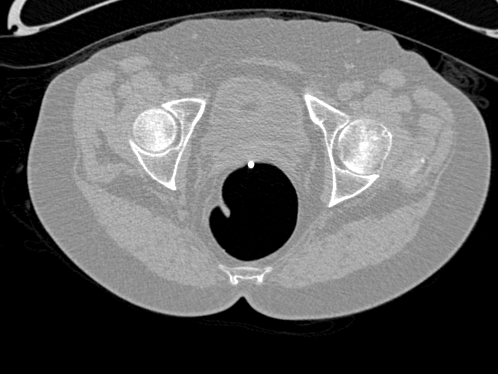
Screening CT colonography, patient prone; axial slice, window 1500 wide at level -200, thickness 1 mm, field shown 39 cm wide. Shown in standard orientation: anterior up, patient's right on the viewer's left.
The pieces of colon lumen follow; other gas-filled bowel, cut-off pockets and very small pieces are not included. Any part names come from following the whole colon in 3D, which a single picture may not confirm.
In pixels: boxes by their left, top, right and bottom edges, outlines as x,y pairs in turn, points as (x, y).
Level: about 13 cm below the iliac crests. Colon lumen: one piece.
1. Rectum near the sigmoid colon, near the midline: (l=210, t=163, r=297, b=260); 5.3 cm wide; gas, with bright residue at its wall.